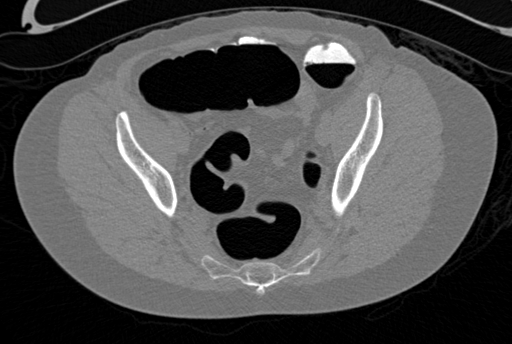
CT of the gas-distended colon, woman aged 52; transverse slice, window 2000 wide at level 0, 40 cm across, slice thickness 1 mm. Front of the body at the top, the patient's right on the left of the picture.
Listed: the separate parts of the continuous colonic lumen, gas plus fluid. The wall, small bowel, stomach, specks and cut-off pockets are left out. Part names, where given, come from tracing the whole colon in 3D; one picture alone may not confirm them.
In pixels: boxes by their left, top, right and bottom edges, outlines as x,y pairs in turn, points as (x, y).
The fluid lies against the front wall of the bowel, so the patient is prone.
The slice lies about 10 cm below the top of the iliac crests. Colon lumen: 5 pieces.
| Part | Side | Place | Width | Content |
| --- | --- | --- | --- | --- |
| transverse colon | on the patient's right | (l=139, t=37, r=299, b=112) | 4.7 cm | under 5% fluid, contrast-tagged, about 930 HU, up to 7 mm deep, fluid at (l=231, t=37, r=271, b=45) |
| sigmoid colon | on the patient's right | outline (230,132,246,138,249,147,247,157,243,159,232,152,229,155,229,166,225,170,217,168,208,159,204,160,204,165,222,180,221,187,224,191,232,185,240,187,243,199,237,208,213,212,200,205,193,196,192,168,219,137) | 2.4 cm | filled with gas |
| sigmoid colon | across the midline | (l=217, t=202, r=300, b=258) | 3.1 cm | no fluid |
| sigmoid colon | on the patient's left | (l=304, t=163, r=319, b=186) | 1.2 cm | gas-filled, no fluid |
| sigmoid colon | on the patient's left | (l=305, t=43, r=355, b=87) | 3.1 cm | fluid fills about 50%, tagged bright, near 950 HU, up to 19 mm deep, fluid at (l=305, t=43, r=355, b=66) |